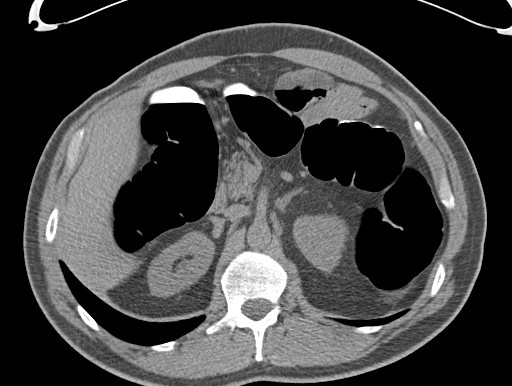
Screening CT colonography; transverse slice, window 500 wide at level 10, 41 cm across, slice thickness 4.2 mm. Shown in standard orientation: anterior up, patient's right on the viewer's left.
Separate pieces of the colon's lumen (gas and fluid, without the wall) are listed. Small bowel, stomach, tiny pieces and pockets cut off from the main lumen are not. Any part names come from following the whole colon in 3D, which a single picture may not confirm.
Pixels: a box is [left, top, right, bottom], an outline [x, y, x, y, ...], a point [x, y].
Position: prone, as the fluid layers on the anterior side.
Height: about 11 cm above the iliac crests. The open lumen of the colon shows in 4 places.
1. Transverse colon running into the hepatic flexure, on the patient's right: outline [173, 87, 193, 90, 210, 120, 216, 141, 213, 195, 200, 216, 189, 220, 179, 210, 175, 214, 182, 223, 149, 239, 142, 229, 135, 227, 133, 233, 143, 242, 129, 249, 117, 235, 118, 199, 127, 184, 131, 189, 134, 187, 135, 177, 140, 173, 146, 176, 144, 167, 159, 163, 152, 158, 157, 149, 166, 143, 180, 144, 178, 138, 170, 137, 167, 128, 164, 139, 151, 139, 142, 124, 143, 116, 154, 107, 153, 94]; 4.9 cm wide; 5% of it is fluid, contrast-tagged, about 450 HU, up to 16 mm deep, fluid at [151, 87, 202, 106].
2. Transverse colon, near the midline: outline [235, 84, 246, 86, 255, 93, 256, 98, 270, 101, 288, 116, 291, 124, 294, 118, 298, 119, 302, 131, 287, 151, 276, 155, 266, 153, 248, 131, 238, 124, 228, 96, 225, 95, 226, 88]; 3.2 cm wide; 10% of it is fluid, contrast-tagged, about 490 HU, up to 12 mm deep, fluid at [225, 84, 255, 98].
3. Transverse colon near the splenic flexure, on the patient's left: [303, 120, 402, 189]; 3.9 cm wide; gas-filled; some tagged residue lies along the wall.
4. Descending colon, on the patient's left: outline [409, 173, 419, 176, 427, 186, 440, 216, 440, 238, 429, 261, 407, 281, 381, 287, 359, 264, 360, 235, 372, 213, 379, 217, 380, 224, 399, 232, 405, 230, 388, 212, 385, 198]; 4.5 cm wide; filled with gas.